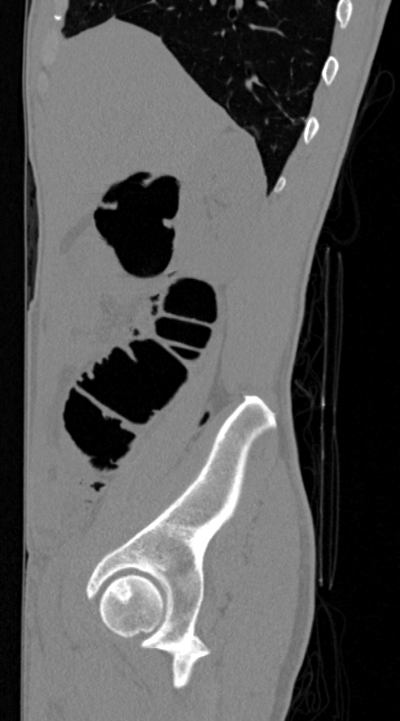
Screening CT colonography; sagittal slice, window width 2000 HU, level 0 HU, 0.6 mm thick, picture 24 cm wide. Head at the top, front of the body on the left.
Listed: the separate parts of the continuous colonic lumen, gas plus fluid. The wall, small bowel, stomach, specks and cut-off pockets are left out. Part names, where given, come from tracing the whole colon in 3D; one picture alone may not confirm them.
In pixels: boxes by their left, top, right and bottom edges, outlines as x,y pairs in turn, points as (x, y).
Patient prone (face down): fluid settles along the anterior wall.
The plane lies 6 cm right of the midline. 6 separate pieces of colon lumen.
Cecum at outline (72,389,95,405,105,420,119,420,119,427,134,435,122,455,115,461,112,458,108,460,115,467,96,466,91,461,95,456,79,446,63,448,58,444,59,424,54,419,53,411,64,396,70,395): 2.8 cm wide, 15% of it is fluid, untagged (30 HU), fluid at (l=53, t=396, r=78, b=448). Cecum near the ascending colon at outline (148,339,165,349,186,372,171,397,160,408,152,408,152,414,140,423,99,401,77,382,84,380,84,373,93,379,95,365,108,360,114,348,137,362,130,343): 3.4 cm wide, gas only. Ascending colon near the hepatic flexure at (l=94, t=172, r=178, b=275): 3.4 cm wide, no fluid. Ascending colon near the cecum at (l=156, t=318, r=210, b=347): 1.3 cm wide, filled with gas. Ascending colon at (l=164, t=279, r=215, b=322): 2.3 cm wide, no fluid. Cecum-ascending junction at (l=171, t=347, r=198, b=358): 0.5 cm wide, gas only.